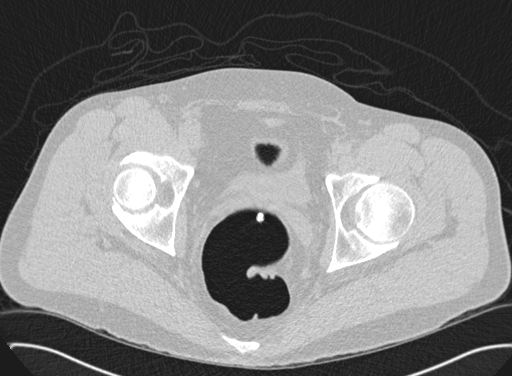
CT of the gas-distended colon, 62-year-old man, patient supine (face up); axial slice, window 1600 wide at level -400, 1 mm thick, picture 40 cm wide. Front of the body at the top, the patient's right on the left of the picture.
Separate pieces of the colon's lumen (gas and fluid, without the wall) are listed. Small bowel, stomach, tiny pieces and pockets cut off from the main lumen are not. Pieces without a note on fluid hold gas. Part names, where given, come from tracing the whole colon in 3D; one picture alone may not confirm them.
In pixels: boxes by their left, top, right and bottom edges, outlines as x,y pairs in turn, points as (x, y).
The slice lies about 14 cm below the iliac crests. The open lumen of the colon shows in 2 places.
| Part | Side | Place | Width | Content |
| --- | --- | --- | --- | --- |
| rectum near the sigmoid colon | across the midline | (l=202, t=210, r=288, b=320) | 4.1 cm | gas-filled; some tagged residue lies along the wall |
| sigmoid colon | near the midline | (l=257, t=145, r=277, b=163) | 1.2 cm | gas |